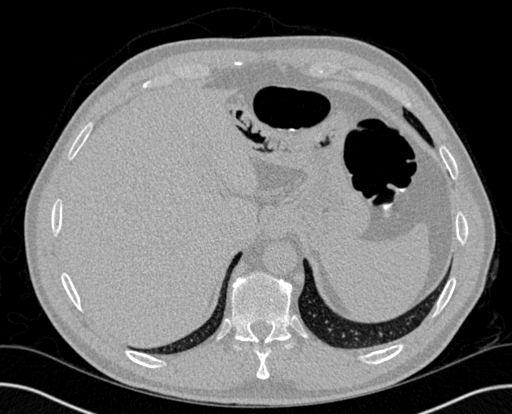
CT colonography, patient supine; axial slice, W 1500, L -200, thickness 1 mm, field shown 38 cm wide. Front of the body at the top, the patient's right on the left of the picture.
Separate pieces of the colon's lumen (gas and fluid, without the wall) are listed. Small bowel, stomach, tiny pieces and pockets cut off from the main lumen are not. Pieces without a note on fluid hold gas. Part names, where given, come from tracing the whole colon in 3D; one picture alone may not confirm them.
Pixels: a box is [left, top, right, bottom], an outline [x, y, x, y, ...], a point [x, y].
The slice lies about 18 cm above the top of the iliac crests. Colon lumen: 2 pieces.
Transverse colon, near the midline, at [254, 87, 329, 128]: 2.9 cm wide. Left colic (splenic) flexure, on the patient's left, at [344, 119, 415, 204]: 4.3 cm wide.